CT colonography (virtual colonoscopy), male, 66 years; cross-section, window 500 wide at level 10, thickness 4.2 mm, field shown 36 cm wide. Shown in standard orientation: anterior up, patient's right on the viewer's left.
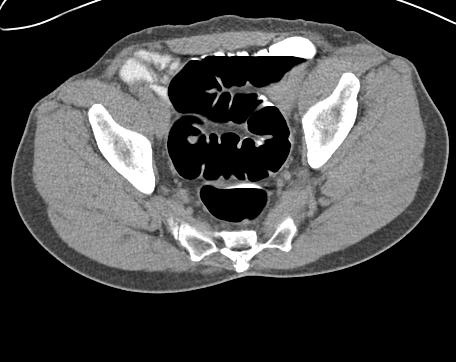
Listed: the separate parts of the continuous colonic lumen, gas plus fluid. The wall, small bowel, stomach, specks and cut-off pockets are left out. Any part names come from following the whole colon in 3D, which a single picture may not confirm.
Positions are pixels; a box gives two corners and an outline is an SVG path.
Patient prone (face down): fluid settles along the front wall.
The slice lies about 10 cm below the top of the iliac crests. Colon lumen: 4 pieces.
1. Sigmoid colon, across the midline: outline M267 107L278 111L288 132V151L276 170L265 166L267 175L257 179H250L246 170L242 171L243 177L233 171L226 176L220 172L206 177L207 162L203 161L196 176L186 177L178 171L168 141L179 121L193 119L186 122L199 131L184 136L189 145H197L203 136L209 145L211 135L216 136V143L220 145L222 136L232 134L238 137L235 143L238 150L246 139L257 149L275 136L270 132L251 131L248 121Z; 2.3 cm wide; gas-filled; some tagged residue lies along the wall.
2. Sigmoid colon, across the midline: outline M289 38L306 41V57L294 62L277 78L258 85L247 78L241 84L228 85L214 72L213 77L220 87L213 85L202 91L209 96L215 95L207 111H180L171 100L170 84L189 62L204 65L205 58L215 53L255 54Z; 2.6 cm wide; 15% of it is fluid, tagged bright, near 1070 HU, up to 16 mm deep, fluid at x1=246 y1=38 x2=306 y2=58 and x1=223 y1=53 x2=236 y2=57.
3. Upper rectum or lowest sigmoid colon, near the midline: x1=201 y1=187 x2=264 y2=220; 2.4 cm wide; gas-filled; some tagged residue lies along the wall.
4. Sigmoid colon, near the midline: outline M223 94L229 95L226 105L227 114L230 112L234 98L236 96L254 95V102L256 103L260 101L241 121H236L230 118H213L210 114Z; 1.5 cm wide; filled with gas.